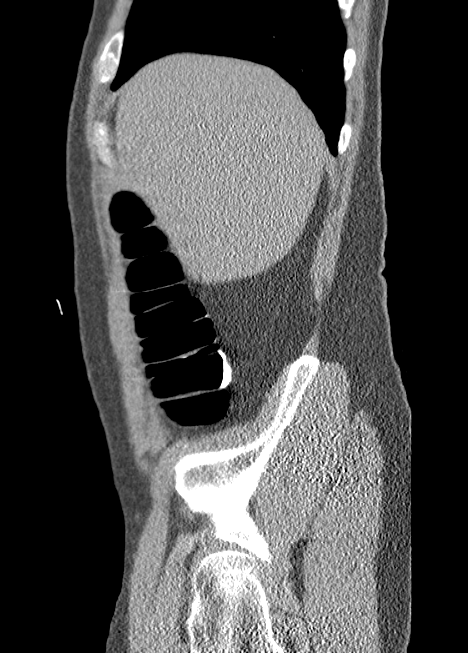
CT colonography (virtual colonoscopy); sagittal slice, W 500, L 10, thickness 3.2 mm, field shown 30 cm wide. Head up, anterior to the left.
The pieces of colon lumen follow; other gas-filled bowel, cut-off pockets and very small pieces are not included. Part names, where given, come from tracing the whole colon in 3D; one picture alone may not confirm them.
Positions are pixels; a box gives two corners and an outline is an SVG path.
Position: supine, as the fluid layers on the back side.
The plane lies 11 cm right of the midline. 7 separate pieces of colon lumen.
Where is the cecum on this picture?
Cecum near the ascending colon, outline M188 298H194L199 303L203 315L187 322L208 320L213 333L212 340L177 354L146 360L143 342L156 335H141L137 317Z, 2.3 cm wide, no fluid; outline M211 346L215 347L203 352L199 357L225 358L229 370V380L225 385L191 387L167 395H157L153 382L158 376L150 375L148 366L186 360Z, 2.0 cm wide, fluid fills about 10%, tagged bright, near 1030 HU, up to 6 mm deep, fluid at x1=220 y1=356 x2=229 y2=385; x1=164 y1=392 x2=226 y2=422, 1.6 cm wide, gas only.
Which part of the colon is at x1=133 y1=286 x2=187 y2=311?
Upper cecum or lowest ascending colon, 1.0 cm wide, gas-filled, no fluid.
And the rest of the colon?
Ascending colon near the hepatic flexure, x1=112 y1=194 x2=149 y2=230, 1.9 cm wide, filled with gas.
Ascending colon, x1=124 y1=228 x2=164 y2=256, 1.5 cm wide, filled with gas.
Ascending colon near the cecum, x1=128 y1=253 x2=180 y2=290, 1.9 cm wide, gas only.